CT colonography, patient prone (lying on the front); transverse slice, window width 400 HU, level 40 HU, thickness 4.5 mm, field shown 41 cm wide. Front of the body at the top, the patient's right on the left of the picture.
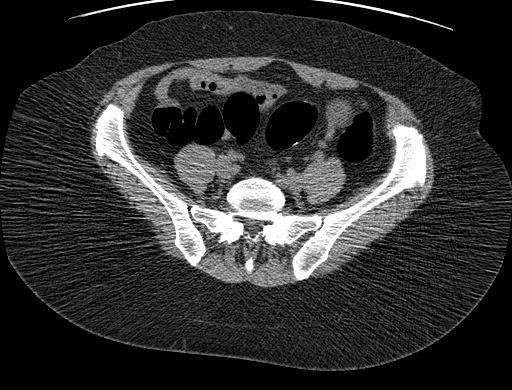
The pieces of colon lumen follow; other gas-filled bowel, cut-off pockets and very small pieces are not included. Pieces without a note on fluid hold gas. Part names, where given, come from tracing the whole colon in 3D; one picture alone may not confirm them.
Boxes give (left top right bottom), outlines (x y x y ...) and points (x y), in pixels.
Height: about 4 cm below the iliac crests. The open lumen of the colon shows in 2 places.
1. Sigmoid colon, on the patient's left: (267 102 314 147); 2.8 cm wide.
2. Sigmoid-descending junction, on the patient's left: (339 121 367 158); 1.8 cm wide.